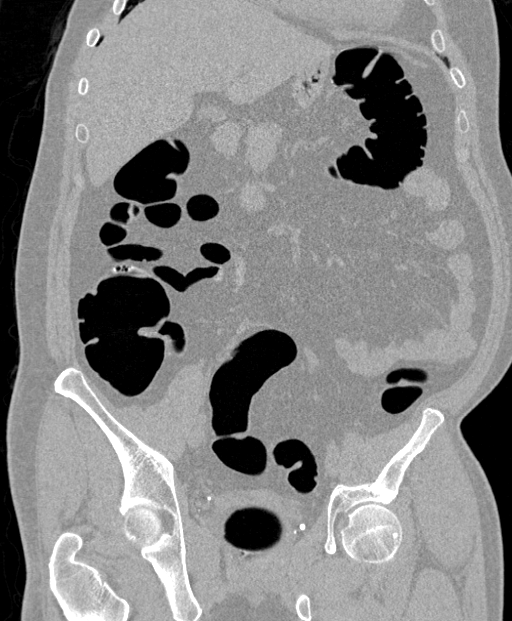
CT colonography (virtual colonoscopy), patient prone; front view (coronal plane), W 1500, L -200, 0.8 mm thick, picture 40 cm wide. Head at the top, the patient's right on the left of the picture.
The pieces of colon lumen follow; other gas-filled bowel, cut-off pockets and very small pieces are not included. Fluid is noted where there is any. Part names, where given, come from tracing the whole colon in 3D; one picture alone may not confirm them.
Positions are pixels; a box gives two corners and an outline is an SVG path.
Colon lumen: 9 pieces.
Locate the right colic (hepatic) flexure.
On the patient's right, x1=114 y1=140 x2=188 y2=203, 3.5 cm wide.
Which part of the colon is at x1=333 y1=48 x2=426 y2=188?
Transverse colon near the splenic flexure, 3.6 cm wide.
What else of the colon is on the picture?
Cecum near the ascending colon, on the patient's right, x1=78 y1=276 x2=169 y2=395, 4.4 cm wide.
Sigmoid colon, across the midline, outline M266 330L286 334L295 345V356L267 377L251 396L245 429L217 435L209 395L213 377L239 352L237 348L244 340Z, 3.3 cm wide.
Sigmoid colon, near the midline, x1=212 y1=437 x2=265 y2=473, 2.6 cm wide.
Rectum, near the midline, x1=225 y1=508 x2=280 y2=548, 3.1 cm wide.
Sigmoid colon, on the patient's left, outline M289 440L301 442L313 457L316 474L313 475L312 479L315 484L309 491L304 492L296 489L288 479L291 471L302 466L303 461L301 459L288 467L276 461L274 454L276 446Z, 1.8 cm wide.
Sigmoid colon, on the patient's left, x1=382 y1=387 x2=421 y2=413, 2.0 cm wide.
Sigmoid colon near the descending colon, on the patient's left, x1=387 y1=369 x2=424 y2=382, 0.8 cm wide.